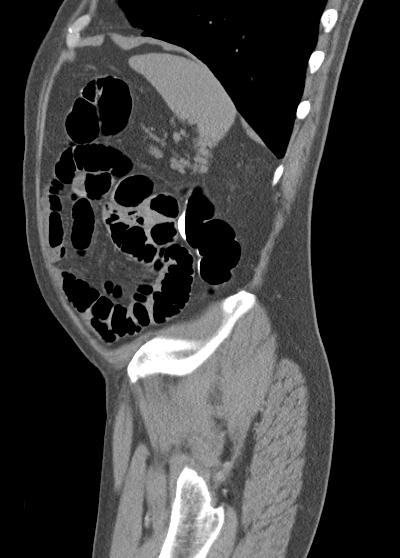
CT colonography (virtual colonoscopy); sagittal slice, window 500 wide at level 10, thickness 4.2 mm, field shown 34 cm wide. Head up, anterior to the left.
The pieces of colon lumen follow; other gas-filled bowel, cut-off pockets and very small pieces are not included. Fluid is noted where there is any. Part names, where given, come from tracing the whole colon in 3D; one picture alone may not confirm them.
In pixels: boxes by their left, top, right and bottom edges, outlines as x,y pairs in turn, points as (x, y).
The fluid lies against the anterior wall of the bowel, so the patient is prone (face down).
The plane lies 10 cm left of the midline. 4 separate pieces of colon lumen.
1. Left colic (splenic) flexure running into the transverse colon: (l=67, t=99, r=97, b=142); 2.4 cm wide.
2. Left colic (splenic) flexure: (l=83, t=82, r=93, b=100); 0.8 cm wide.
3. Descending colon running into the left colic (splenic) flexure: (l=98, t=77, r=130, b=131); 2.5 cm wide.
4. Descending colon: outline (194,195,203,200,210,209,210,216,202,219,201,223,204,225,216,220,225,224,232,230,232,240,239,248,235,264,228,269,227,278,219,283,211,283,200,274,201,262,206,256,197,254,200,247,191,245,183,238,179,228,180,218,192,204,191,198); 3.0 cm wide; about 5% fluid, tagged (1230 HU), up to 8 mm deep, fluid at (l=178, t=214, r=186, b=236).